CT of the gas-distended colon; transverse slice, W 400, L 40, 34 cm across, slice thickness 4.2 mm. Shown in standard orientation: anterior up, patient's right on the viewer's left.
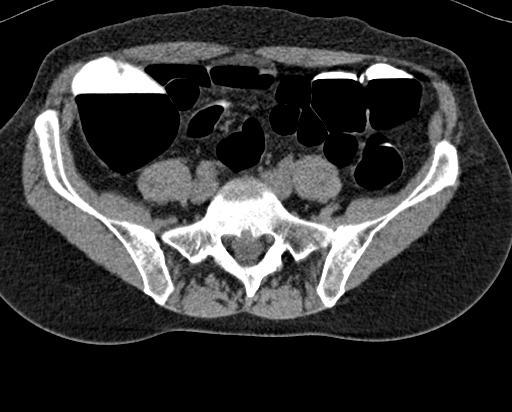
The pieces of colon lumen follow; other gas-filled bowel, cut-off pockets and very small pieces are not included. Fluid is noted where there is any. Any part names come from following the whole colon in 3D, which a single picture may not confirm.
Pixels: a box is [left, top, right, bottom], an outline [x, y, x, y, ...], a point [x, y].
Patient prone (lying on the front): fluid settles along the front wall.
Level: about 4 cm below the iliac crests. Colon lumen: 3 pieces.
Cecum, on the patient's right, at [75, 61, 177, 170]: 5.8 cm wide, 30% of it is fluid, tagged (340 HU), up to 24 mm deep, fluid at [75, 61, 162, 96]. Transverse colon, on the patient's left, at [313, 65, 419, 130]: 3.2 cm wide, 15% of it is fluid, tagged (890 HU), up to 11 mm deep, fluid at [368, 65, 410, 80] and [316, 72, 364, 84]. Junction of the sigmoid and descending colon, on the patient's left, at [356, 148, 400, 186]: 2.3 cm wide.
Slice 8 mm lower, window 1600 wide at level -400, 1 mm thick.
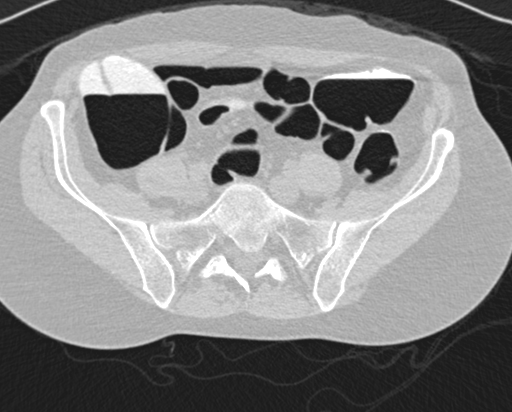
5 separate pieces of colon lumen.
Cecum, on the patient's right, at [82, 60, 185, 168]: 5.2 cm wide, 30% of it is fluid, tagged bright, near 320 HU, up to 25 mm deep, fluid at [82, 60, 164, 97]. Sigmoid colon, near the midline, at [212, 151, 258, 183]: 1.6 cm wide. Transverse colon, on the patient's left, at [313, 80, 412, 129]: 2.9 cm wide. Transverse colon, on the patient's left, at outline [380, 68, 382, 68, 383, 70, 391, 71, 394, 74, 406, 75, 407, 78, 326, 78, 329, 75, 358, 74, 359, 72, 371, 72, 379, 70]: 0.6 cm wide, fluid-filled, almost no gas, tagged bright, near 760 HU. Junction of the sigmoid and descending colon, on the patient's left, at [355, 133, 396, 181]: 2.0 cm wide.
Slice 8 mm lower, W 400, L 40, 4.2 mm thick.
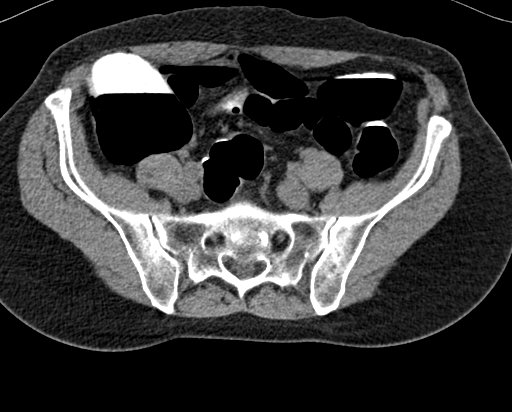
5 separate pieces of colon lumen.
Cecum, on the patient's right, at [93, 60, 191, 162]: 4.8 cm wide, 30% of it is fluid, contrast-tagged, about 320 HU, up to 25 mm deep, fluid at [93, 60, 169, 97]. Sigmoid colon, near the midline, at [204, 136, 262, 199]: 2.5 cm wide, gas-filled; some tagged residue lies along the wall. Transverse colon, on the patient's left, at [319, 80, 399, 123]: 2.7 cm wide. Transverse colon, on the patient's left, at [343, 74, 391, 78]: 0.4 cm wide, mostly fluid. Junction of the sigmoid and descending colon, on the patient's left, at [354, 127, 396, 174]: 2.2 cm wide, gas-filled; some tagged residue lies along the wall.